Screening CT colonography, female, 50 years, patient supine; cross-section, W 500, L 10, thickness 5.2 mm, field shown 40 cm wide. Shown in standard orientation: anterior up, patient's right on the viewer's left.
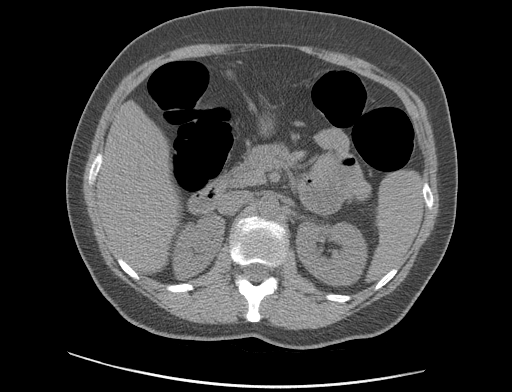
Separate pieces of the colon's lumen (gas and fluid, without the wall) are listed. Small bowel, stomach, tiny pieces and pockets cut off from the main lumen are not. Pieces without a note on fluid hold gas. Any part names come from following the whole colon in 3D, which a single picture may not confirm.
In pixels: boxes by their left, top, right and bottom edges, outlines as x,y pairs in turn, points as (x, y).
Height: about 12 cm above the top of the iliac crests. 5 separate pieces of colon lumen.
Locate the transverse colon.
Transverse colon running into the hepatic flexure, on the patient's right, (l=166, t=112, r=186, b=122), 0.9 cm wide; on the patient's left, (l=312, t=72, r=364, b=126), 3.4 cm wide.
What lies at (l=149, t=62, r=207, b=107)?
Hepatic flexure, 3.3 cm wide.
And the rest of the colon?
Ascending colon near the hepatic flexure, on the patient's right, outline (215,111,224,115,223,119,215,121,227,124,228,129,221,129,220,132,230,134,231,144,220,169,213,176,197,166,184,166,204,180,200,186,188,188,178,178,176,166,179,152,175,148,175,142,177,139,188,142,191,138,180,134,179,130,181,126,190,123,196,127,203,118,198,115), 3.0 cm wide.
Descending colon, on the patient's left, (l=353, t=109, r=412, b=169), 4.3 cm wide.